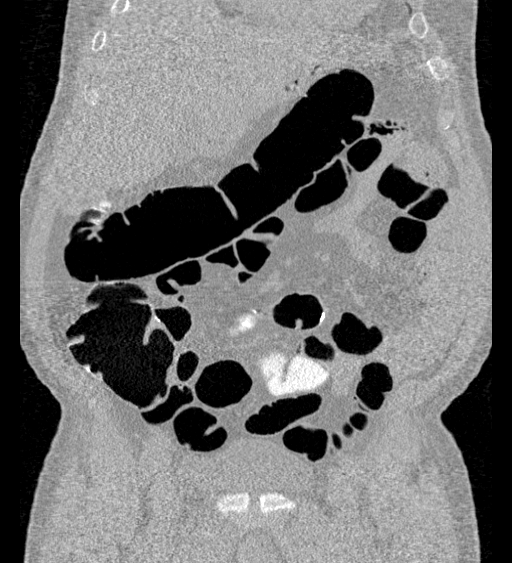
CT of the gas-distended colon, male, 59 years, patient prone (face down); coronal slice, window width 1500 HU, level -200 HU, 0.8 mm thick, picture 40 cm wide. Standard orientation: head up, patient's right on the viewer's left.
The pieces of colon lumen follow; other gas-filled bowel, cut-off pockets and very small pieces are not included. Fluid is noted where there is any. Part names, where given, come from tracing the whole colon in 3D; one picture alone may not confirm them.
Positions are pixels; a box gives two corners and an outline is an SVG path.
7 separate pieces of colon lumen.
| Part | Side | Place | Width | Content |
| --- | --- | --- | --- | --- |
| transverse colon | across the midline | outline M344 70L371 84L367 114L350 117L362 133L349 143L342 137L339 152L272 211L229 241L155 272L108 279L96 273L87 282L70 273L65 249L77 223L91 224L79 226L77 234L89 230L84 239L101 243L98 232L110 216L119 213L128 226L125 211L140 208L154 191L212 187L237 220L218 184L244 164L258 173L254 154L260 143L315 83Z | 5.5 cm | gas |
| cecum near the ascending colon | on the patient's right | outline M110 282H130L145 296L143 302H133L143 305L145 312L147 305L150 313L145 325L140 326L143 332L136 345L152 343L150 336L158 330L173 347L163 379L165 393L162 396L158 391L153 395L156 399L144 406L116 393L104 380V374L91 371V361L81 363L70 348L86 339L83 331L72 340L75 336L70 334L69 338L66 333L90 311L84 308L92 289Z | 4.3 cm | gas-filled; some tagged residue lies along the wall |
| sigmoid colon | on the patient's right | x1=174 y1=408 x2=226 y2=450 | 2.4 cm | gas |
| sigmoid colon | on the patient's right | x1=195 y1=360 x2=251 y2=406 | 3.4 cm | gas |
| sigmoid colon | on the patient's left | x1=283 y1=427 x2=326 y2=460 | 1.8 cm | gas |
| sigmoid colon | on the patient's left | x1=350 y1=414 x2=365 y2=428 | 1.0 cm | gas |
| sigmoid colon | on the patient's left | x1=357 y1=363 x2=391 y2=408 | 2.0 cm | gas |